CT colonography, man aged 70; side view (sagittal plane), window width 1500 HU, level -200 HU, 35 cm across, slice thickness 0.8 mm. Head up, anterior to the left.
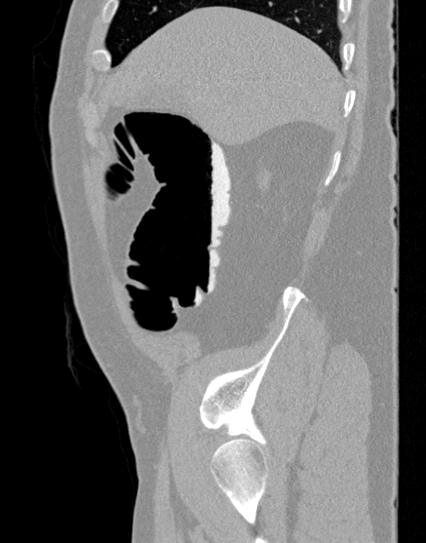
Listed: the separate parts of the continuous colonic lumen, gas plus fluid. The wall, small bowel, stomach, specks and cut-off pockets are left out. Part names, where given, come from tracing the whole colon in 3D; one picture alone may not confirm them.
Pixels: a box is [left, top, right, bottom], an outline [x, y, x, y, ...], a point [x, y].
Patient supine (face up): fluid settles along the posterior wall.
The plane lies 11 cm right of the midline. 4 separate pieces of colon lumen.
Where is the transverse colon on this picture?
[106, 164, 132, 192], 1.4 cm wide, no fluid; transverse colon running into the hepatic flexure, [115, 143, 132, 170], 0.6 cm wide, filled with gas.
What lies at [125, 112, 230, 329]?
Stretch from the ascending colon to the cecum, 6.6 cm wide, fluid fills about 15%, tagged (420 HU), up to 20 mm deep, fluid at [206, 140, 230, 290] and [193, 290, 201, 304].
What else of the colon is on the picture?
Hepatic flexure, outline [120, 123, 132, 149, 134, 155, 133, 157, 115, 134, 115, 128], 0.8 cm wide, filled with gas.